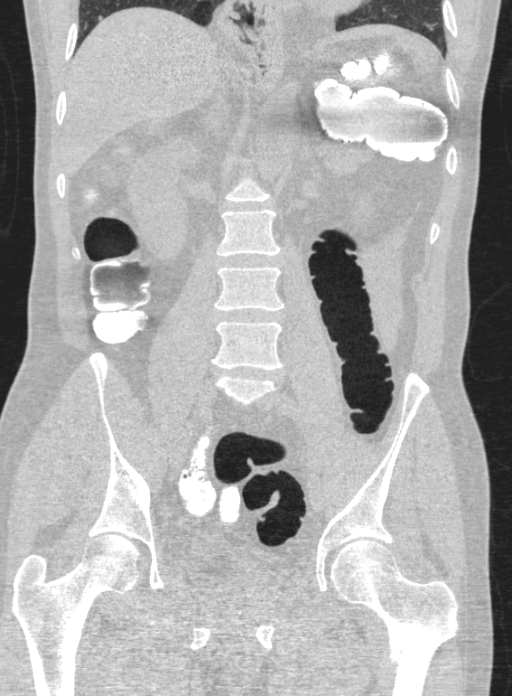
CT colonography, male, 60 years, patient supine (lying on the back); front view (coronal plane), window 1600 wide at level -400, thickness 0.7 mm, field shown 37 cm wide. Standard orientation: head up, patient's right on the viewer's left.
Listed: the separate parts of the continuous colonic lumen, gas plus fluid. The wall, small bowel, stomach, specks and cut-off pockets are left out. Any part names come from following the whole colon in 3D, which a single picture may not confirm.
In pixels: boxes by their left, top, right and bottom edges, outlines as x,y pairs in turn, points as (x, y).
The open lumen of the colon shows in 8 places.
1. Loop of colon, on the patient's right: (l=85, t=218, r=135, b=260); 2.7 cm wide; gas only.
2. Loop of colon, on the patient's right: (l=91, t=260, r=149, b=343); 3.5 cm wide; both gas and fluid.
3. Loop of colon, near the midline: outline (236,433,276,443,281,446,282,456,277,460,259,464,247,457,245,461,250,470,247,475,234,481,220,479,216,473,214,460,217,446,224,436); 2.3 cm wide; gas only.
4. Loop of colon, near the midline: outline (280,471,287,473,299,486,304,510,298,516,299,526,293,535,279,544,266,544,262,542,257,526,266,519,264,515,279,504,280,491,277,488,273,490,266,504,251,509,245,503,243,489,255,476,266,477,271,472,278,474); 2.3 cm wide; filled with gas.
5. Loop of colon, on the patient's left: outline (328,231,344,235,354,244,354,249,345,247,344,252,355,256,353,261,363,282,360,288,368,298,368,334,377,342,375,353,386,357,383,365,390,370,383,379,392,384,390,402,382,420,370,432,355,428,352,415,365,411,350,406,345,397,342,367,348,359,339,354,339,344,330,336,321,311,324,301,317,294,313,283,316,275,310,270,310,258,317,252,313,245,325,242,321,235); 3.3 cm wide; no fluid.
6. Loop of colon, on the patient's left: (l=315, t=79, r=446, b=160); 4.4 cm wide; fluid-filled, almost no gas, tagged (360 HU).
7. Loop of colon, on the patient's left: (l=341, t=60, r=370, b=80); 1.1 cm wide; fluid-filled, almost no gas, tagged (1310 HU).
8. Loop of colon, on the patient's left: (l=374, t=56, r=388, b=73); 0.9 cm wide; fluid-filled, almost no gas, tagged (810 HU).